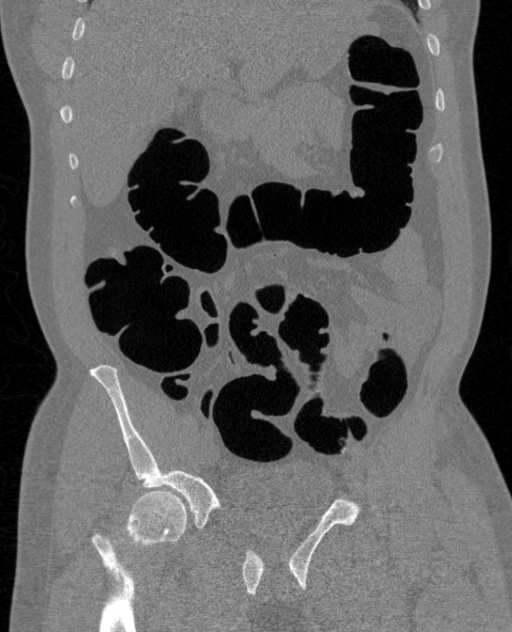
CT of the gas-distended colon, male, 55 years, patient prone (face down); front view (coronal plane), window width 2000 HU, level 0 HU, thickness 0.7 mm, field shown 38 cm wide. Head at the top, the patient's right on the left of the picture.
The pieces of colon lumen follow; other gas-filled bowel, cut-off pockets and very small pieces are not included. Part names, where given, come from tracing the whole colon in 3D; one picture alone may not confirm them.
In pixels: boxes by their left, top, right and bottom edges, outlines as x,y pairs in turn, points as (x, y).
Colon lumen: 9 pieces.
Ascending colon near the cecum, on the patient's right, at outline (139,246,150,247,161,256,161,285,168,277,186,282,186,306,173,316,193,323,201,341,198,353,184,368,159,371,137,363,124,354,119,342,129,323,111,334,100,330,95,322,90,294,101,290,106,280,102,278,89,286,86,274,90,265,100,259,113,259,125,266,124,253): 4.3 cm wide, no fluid. Transverse colon near the right colic (hepatic) flexure, on the patient's right, at outline (163,129,183,134,172,139,172,144,194,140,206,153,208,167,203,178,178,183,196,187,185,197,187,200,204,189,217,199,219,221,212,230,223,236,226,247,223,263,212,272,187,266,167,254,150,235,154,227,145,229,137,222,136,215,141,211,134,211,129,201,130,192,139,187,137,182,129,185,130,172): 4.3 cm wide, gas only. Sigmoid colon, near the midline, at outline (241,303,253,308,256,314,251,319,256,326,249,335,256,337,265,332,273,338,280,355,279,367,289,373,298,390,283,414,265,414,255,408,249,412,252,419,267,421,291,443,284,455,268,461,244,457,229,449,213,415,220,391,235,379,254,374,269,381,277,379,274,364,248,360,231,335,230,316): 3.0 cm wide, gas-filled, no fluid. Transverse colon, on the patient's left, at outline (352,86,387,96,415,90,421,105,418,126,404,130,415,136,414,158,406,164,411,170,408,175,412,198,404,203,410,213,394,240,370,252,360,246,358,252,348,256,263,235,244,246,233,244,227,224,236,198,248,198,262,230,252,193,264,183,292,186,300,193,301,209,306,192,312,189,329,192,333,198,344,191,350,198,365,195,364,189,353,181,352,126,357,111,373,109,375,105,355,103,350,93): 4.3 cm wide, gas only. Sigmoid colon, near the midline, at (l=257, t=286, r=283, b=311): 1.7 cm wide, gas only. Sigmoid colon, on the patient's left, at outline (299,294,317,303,327,317,327,325,317,330,319,335,327,334,328,337,326,344,318,350,323,358,316,363,317,370,311,369,311,364,302,360,301,352,297,348,293,349,279,333,280,324,286,318,285,313): 2.7 cm wide, gas only. Sigmoid colon, on the patient's left, at outline (314,399,319,399,322,403,319,414,321,417,338,419,341,422,343,419,346,422,347,419,361,419,365,432,358,439,347,425,346,435,337,438,337,443,341,447,338,450,326,453,315,449,295,429,295,421,304,405): 2.3 cm wide, gas only. Left colic (splenic) flexure, on the patient's left, at (l=349, t=36, r=418, b=86): 3.2 cm wide, gas only. Junction of the sigmoid and descending colon, on the patient's left, at (l=361, t=350, r=406, b=416): 2.8 cm wide, filled with gas.